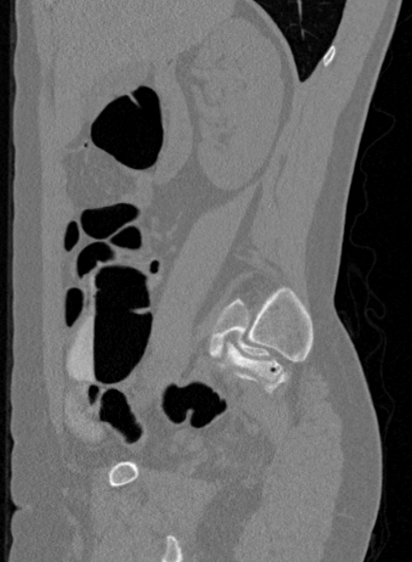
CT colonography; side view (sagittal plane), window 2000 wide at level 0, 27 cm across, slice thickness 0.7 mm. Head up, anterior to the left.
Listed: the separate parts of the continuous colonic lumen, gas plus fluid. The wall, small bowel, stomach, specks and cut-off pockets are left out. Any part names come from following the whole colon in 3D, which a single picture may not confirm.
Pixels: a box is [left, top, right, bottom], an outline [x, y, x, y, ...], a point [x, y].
Position: prone (lying on the front), as the fluid layers on the front side.
The plane lies 6 cm right of the midline. Colon lumen: 4 pieces.
| Part | Place | Width | Content |
| --- | --- | --- | --- |
| cecum | [66, 266, 151, 382] | 4.4 cm | 25% of it is fluid, tagged (330 HU), up to 20 mm deep, fluid at [89, 275, 95, 286] and [66, 315, 95, 380] |
| transverse colon near the right colic (hepatic) flexure | [91, 86, 162, 168] | 3.7 cm | gas only |
| cecum-ascending junction | [111, 227, 140, 248] | 1.3 cm | gas only |
| sigmoid colon | [164, 383, 225, 426] | 1.7 cm | filled with gas |